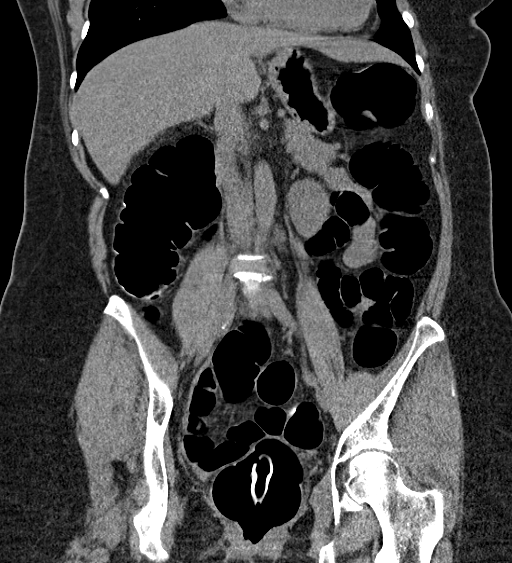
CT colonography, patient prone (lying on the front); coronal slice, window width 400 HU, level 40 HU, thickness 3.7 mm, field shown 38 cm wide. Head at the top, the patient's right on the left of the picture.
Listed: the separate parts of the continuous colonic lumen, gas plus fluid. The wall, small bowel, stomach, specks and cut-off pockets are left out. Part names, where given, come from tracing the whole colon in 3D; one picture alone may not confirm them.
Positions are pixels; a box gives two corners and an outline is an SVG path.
Colon lumen: 10 pieces.
Stretch from the hepatic flexure to the upper cecum or lowest ascending colon, on the patient's right, at outline M195 136L207 141L212 151L213 185L219 194L217 213L195 228L188 220L183 221L190 231L187 240L178 246L172 237L169 239L174 248L170 246L168 250L177 257L176 263L169 265L173 277L136 295L120 282L116 273V261L121 255L115 248L116 229L117 225L126 224L121 218L128 207L126 193L135 185L132 177L142 166L171 179L150 163L152 157L164 148L179 150L181 140Z: 4.4 cm wide, no fluid. Sigmoid colon, near the midline, at x1=213 y1=327 x2=268 y2=396: 2.9 cm wide, gas-filled, no fluid. Rectum, across the midline, at outline M264 441L277 442L294 456L300 470V478L295 482L299 501L290 518L272 524L253 542L245 537L239 519L219 509L213 492L220 473L245 461Z (without the non-lumen island at outline M262 450H267L272 456L275 468L264 502L260 508L255 510L249 497L248 489L250 481L246 473L250 470L251 464L256 460V455Z): 2.6 cm wide, gas, with bright residue at its wall. Colonic loop, near the midline, at x1=256 y1=475 x2=264 y2=493: 0.6 cm wide, gas, with bright residue at its wall. Sigmoid colon, near the midline, at x1=258 y1=363 x2=293 y2=403: 2.5 cm wide, filled with gas. Sigmoid colon, on the patient's left, at x1=285 y1=403 x2=321 y2=447: 2.3 cm wide, filled with gas. Splenic flexure, on the patient's left, at x1=332 y1=65 x2=414 y2=124: 3.6 cm wide, gas-filled, no fluid. Transverse colon, on the patient's left, at x1=350 y1=146 x2=426 y2=207: 2.7 cm wide, gas-filled, no fluid. Sigmoid-descending junction, on the patient's left, at x1=354 y1=329 x2=395 y2=365: 2.6 cm wide, no fluid. Descending colon, on the patient's left, at x1=381 y1=220 x2=430 y2=272: 2.6 cm wide, gas only.